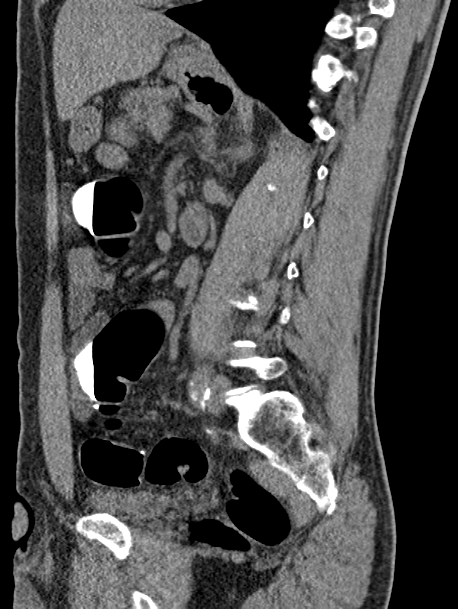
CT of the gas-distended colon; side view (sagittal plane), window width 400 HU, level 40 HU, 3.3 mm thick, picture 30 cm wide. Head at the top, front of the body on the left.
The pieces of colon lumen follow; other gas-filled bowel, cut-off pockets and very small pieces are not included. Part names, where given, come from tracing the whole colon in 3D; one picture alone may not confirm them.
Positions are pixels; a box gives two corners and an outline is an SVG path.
Position: prone (face down), as the fluid layers on the front side.
The plane lies 3 cm left of the midline. 6 separate pieces of colon lumen.
Transverse colon at x1=73 y1=182 x2=133 y2=234: 2.9 cm wide, about 40% fluid, contrast-tagged, about 720 HU, up to 16 mm deep, fluid at x1=73 y1=182 x2=96 y2=234. Sigmoid colon at outline M128 311L152 314L160 325L159 342L138 376L132 379L126 374L112 375L123 386L121 398L93 400L82 386L76 360L116 317Z: 3.5 cm wide, 15% of it is fluid, tagged (1030 HU), up to 14 mm deep, fluid at x1=76 y1=343 x2=97 y2=400. Sigmoid colon at x1=82 y1=440 x2=141 y2=485: 2.5 cm wide, gas only. Transverse colon at outline M116 179H123L124 181H127L132 185L137 193L139 199L138 203H136L133 199L125 198L117 192L114 186V181Z: 1.0 cm wide, gas-filled, no fluid. Rectum at outline M206 522L207 524L220 525L222 529H227L235 533L243 541V546H224L223 544L213 543L210 540H206L202 537L199 531L202 525Z: 1.1 cm wide, filled with gas. Rectum at outline M235 474L243 475L268 495L285 516L286 529L278 540L273 543L258 540L233 520L229 504L242 499L235 493L238 485L233 479Z: 2.7 cm wide, gas-filled, no fluid.